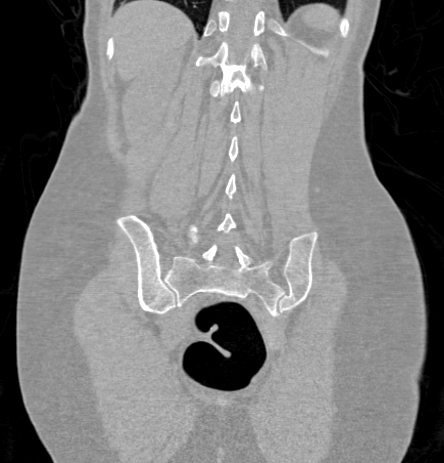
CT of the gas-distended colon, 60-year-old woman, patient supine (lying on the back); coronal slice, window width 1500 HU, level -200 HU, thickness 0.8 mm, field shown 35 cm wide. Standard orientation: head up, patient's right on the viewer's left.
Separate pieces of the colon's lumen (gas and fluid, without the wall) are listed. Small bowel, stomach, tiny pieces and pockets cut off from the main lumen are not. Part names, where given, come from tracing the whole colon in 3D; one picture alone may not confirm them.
Positions are pixels; a box gives two corners and an outline is an SVG path.
One piece of colon lumen.
Upper rectum or lowest sigmoid colon, near the midline, at x1=183 y1=302 x2=265 y2=389: 3.0 cm wide, no fluid.